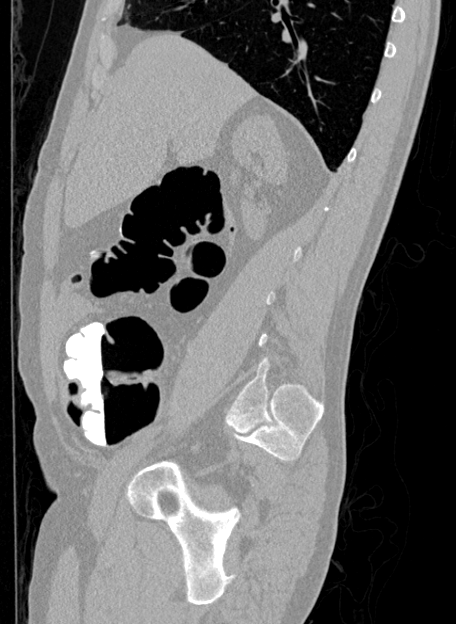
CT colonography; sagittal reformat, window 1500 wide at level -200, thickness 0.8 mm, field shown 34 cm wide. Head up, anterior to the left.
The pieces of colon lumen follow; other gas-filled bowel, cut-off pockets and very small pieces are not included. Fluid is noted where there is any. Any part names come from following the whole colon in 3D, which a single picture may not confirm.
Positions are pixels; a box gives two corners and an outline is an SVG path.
The fluid lies against the anterior wall of the bowel, so the patient is prone (lying on the front).
The plane lies 5 cm right of the midline. 2 separate pieces of colon lumen.
Stretch from the ascending colon to the cecum at x1=63 y1=317 x2=162 y2=444: 4.0 cm wide, about 40% fluid, tagged (1050 HU), up to 34 mm deep, fluid at x1=63 y1=324 x2=108 y2=444. Transverse colon running into the hepatic flexure at outline M193 166L218 178L221 228L210 232L209 211L203 224L195 220L198 232L179 227L180 244L163 238L172 254L156 255L170 259L175 270L153 291L140 287L96 296L89 277L93 263L104 253L105 263L117 259L113 246L127 254L120 241L136 242L122 229L125 215L134 214L135 197L159 187L178 167Z: 4.0 cm wide, a trace of fluid.